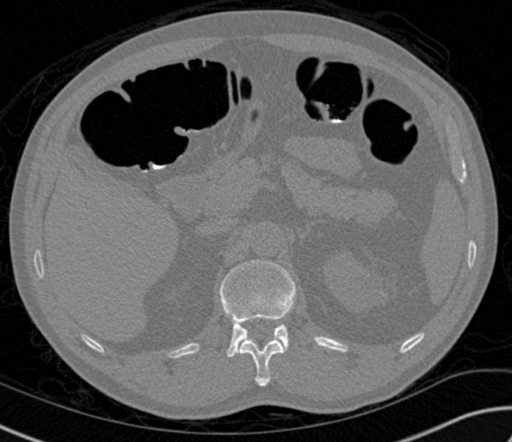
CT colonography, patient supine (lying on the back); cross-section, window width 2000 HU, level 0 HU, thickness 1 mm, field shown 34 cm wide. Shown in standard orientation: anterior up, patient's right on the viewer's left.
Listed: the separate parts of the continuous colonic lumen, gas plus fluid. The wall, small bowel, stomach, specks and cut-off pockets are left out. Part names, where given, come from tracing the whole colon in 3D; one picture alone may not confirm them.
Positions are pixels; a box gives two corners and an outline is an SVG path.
The slice lies about 13 cm above the top of the iliac crests. The open lumen of the colon shows in 4 places.
1. Transverse colon running into the right colic (hepatic) flexure, on the patient's right: x1=81 y1=59 x2=228 y2=169; 4.2 cm wide; a little fluid, tagged (780 HU), up to 6 mm deep, fluid at x1=150 y1=161 x2=167 y2=169.
2. Transverse colon, near the midline: x1=241 y1=79 x2=250 y2=97; 0.6 cm wide; gas only.
3. Transverse colon, on the patient's left: outline M310 58L317 60L311 84L324 73L327 63L351 64L358 69L360 99L355 106L348 107L350 111L340 122L330 121L333 114L327 102L314 99L309 101L320 115L318 118L310 116L306 109L307 99L298 85L297 71L299 66Z; 2.7 cm wide; under 5% fluid, tagged (650 HU), up to 5 mm deep, fluid at x1=330 y1=117 x2=342 y2=123.
4. Descending colon near the splenic flexure, on the patient's left: x1=363 y1=100 x2=416 y2=162; 2.6 cm wide; no fluid.